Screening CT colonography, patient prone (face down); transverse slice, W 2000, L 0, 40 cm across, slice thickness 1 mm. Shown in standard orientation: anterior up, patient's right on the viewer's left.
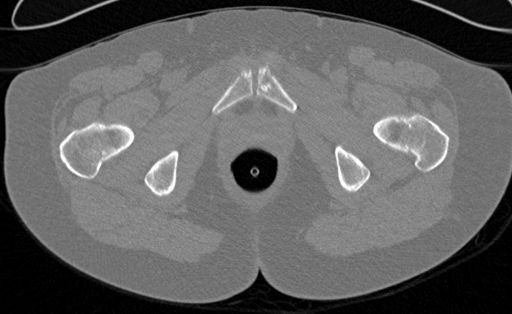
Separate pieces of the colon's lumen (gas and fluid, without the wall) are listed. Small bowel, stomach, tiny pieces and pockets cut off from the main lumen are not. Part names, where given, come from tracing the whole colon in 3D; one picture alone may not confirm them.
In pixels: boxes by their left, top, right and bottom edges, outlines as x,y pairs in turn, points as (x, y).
Level: about 17 cm below the iliac crests. The open lumen of the colon shows in one place.
Rectum, near the midline, at (l=231, t=150, r=276, b=190): 3.1 cm wide, filled with gas.